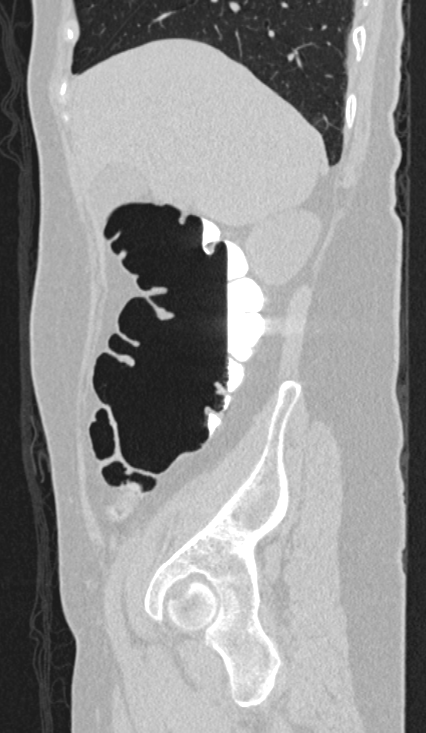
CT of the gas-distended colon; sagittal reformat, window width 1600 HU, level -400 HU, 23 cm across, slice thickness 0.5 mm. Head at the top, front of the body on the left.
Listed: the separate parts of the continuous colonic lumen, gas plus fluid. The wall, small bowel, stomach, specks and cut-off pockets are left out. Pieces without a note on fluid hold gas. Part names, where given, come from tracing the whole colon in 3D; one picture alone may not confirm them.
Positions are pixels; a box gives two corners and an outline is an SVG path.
Position: supine, as the fluid layers on the posterior side.
The plane lies 8 cm right of the midline. The open lumen of the colon shows in one place.
1. Stretch from the ascending colon to the cecum: outline M130 203L172 206L180 225L189 215L211 222L219 237L206 244L204 254L213 255L221 241L237 246L247 263L244 277L255 282L263 300L257 314L265 334L249 352L224 354L242 367L240 384L212 383L221 396L213 406L221 409L203 407L206 438L157 473L126 460L111 405L101 400L93 381L104 353L135 365L132 356L109 346L114 334L133 347L140 344L120 330L119 317L132 298H144L159 320L175 316L151 297L168 288L142 289L139 275L123 264L127 250L112 248L121 231L105 236L113 212Z; 4.9 cm wide; 15% of it is fluid, contrast-tagged, about 1210 HU, up to 23 mm deep, fluid at x1=200 y1=218 x2=219 y2=251, x1=224 y1=241 x2=265 y2=352 and x1=225 y1=357 x2=243 y2=387.